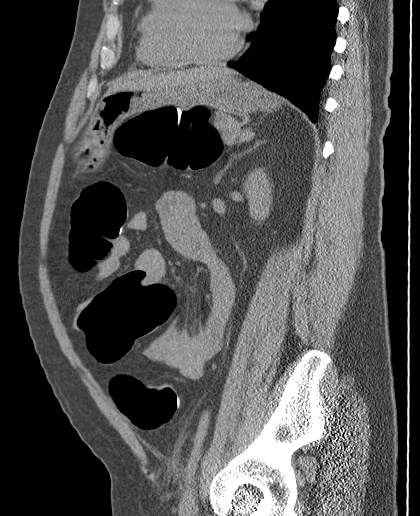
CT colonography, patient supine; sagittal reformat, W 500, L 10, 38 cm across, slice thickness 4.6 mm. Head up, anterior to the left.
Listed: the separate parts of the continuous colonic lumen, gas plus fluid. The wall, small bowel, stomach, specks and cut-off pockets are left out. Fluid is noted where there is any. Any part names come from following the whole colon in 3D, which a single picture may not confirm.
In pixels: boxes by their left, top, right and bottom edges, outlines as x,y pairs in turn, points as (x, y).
The plane lies 6 cm left of the midline. 4 separate pieces of colon lumen.
Transverse colon at (l=71, t=183, r=125, b=265): 4.2 cm wide, a trace of fluid. Sigmoid colon at outline (131,272,144,273,138,281,140,287,166,288,172,293,173,305,166,319,137,336,118,358,100,360,89,349,87,332,78,322,94,299,116,279): 5.2 cm wide. Sigmoid colon at outline (119,378,134,380,144,391,152,390,153,393,170,389,178,397,178,406,166,421,150,428,140,427,119,408,114,398,112,384): 3.3 cm wide. Transverse colon near the splenic flexure at (l=115, t=107, r=221, b=168): 4.3 cm wide, gas, with bright residue at its wall.